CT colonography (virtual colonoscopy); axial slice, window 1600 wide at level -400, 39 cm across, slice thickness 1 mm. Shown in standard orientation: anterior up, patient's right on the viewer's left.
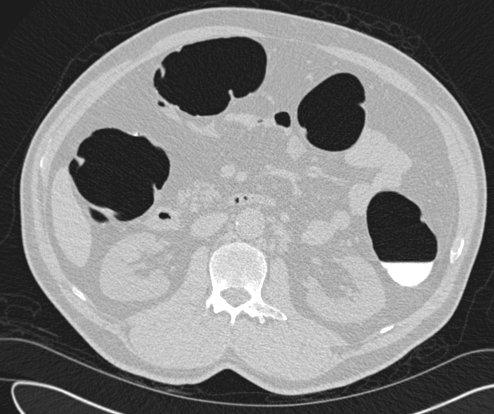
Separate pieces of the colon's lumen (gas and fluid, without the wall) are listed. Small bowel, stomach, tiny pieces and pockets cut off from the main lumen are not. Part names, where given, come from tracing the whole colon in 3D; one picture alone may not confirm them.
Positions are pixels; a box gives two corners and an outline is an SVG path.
Patient supine: fluid settles along the posterior wall.
The slice lies about 8 cm above the top of the iliac crests. The open lumen of the colon shows in 5 places.
| Part | Side | Place | Width | Content |
| --- | --- | --- | --- | --- |
| ascending colon near the right colic (hepatic) flexure | on the patient's right | x1=69 y1=129 x2=169 y2=220 | 5.6 cm | no fluid |
| ascending colon | on the patient's right | x1=91 y1=209 x2=106 y2=221 | 0.6 cm | no fluid |
| transverse colon | near the midline | x1=154 y1=37 x2=265 y2=115 | 5.1 cm | gas-filled, no fluid |
| transverse colon | on the patient's left | x1=298 y1=73 x2=364 y2=150 | 4.5 cm | no fluid |
| descending colon | on the patient's left | x1=367 y1=192 x2=436 y2=285 | 4.6 cm | about 20% fluid, tagged (720 HU), up to 20 mm deep, fluid at x1=381 y1=260 x2=431 y2=285 |